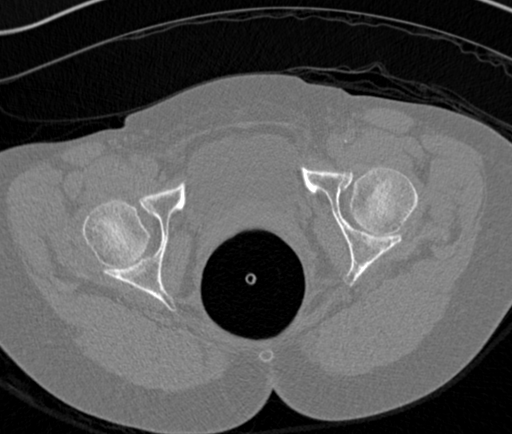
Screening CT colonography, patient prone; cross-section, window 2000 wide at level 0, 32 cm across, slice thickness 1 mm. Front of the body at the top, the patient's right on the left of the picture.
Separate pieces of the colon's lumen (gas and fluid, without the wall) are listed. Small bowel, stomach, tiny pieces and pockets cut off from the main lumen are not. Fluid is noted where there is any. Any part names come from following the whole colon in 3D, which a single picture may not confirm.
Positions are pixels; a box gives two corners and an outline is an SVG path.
Height: about 13 cm below the iliac crests. The open lumen of the colon shows in one place.
1. Rectum, near the midline: x1=202 y1=231 x2=303 y2=338; 6.3 cm wide.
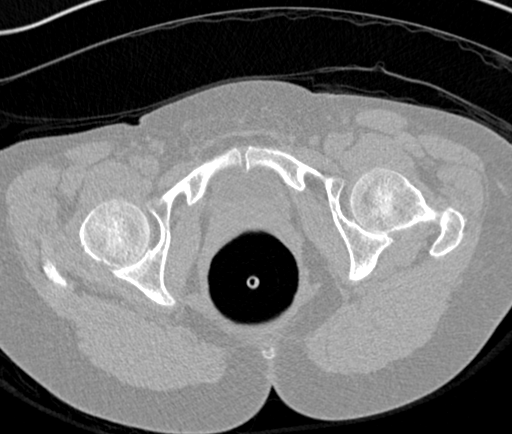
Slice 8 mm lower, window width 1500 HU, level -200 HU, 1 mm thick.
One piece of colon lumen.
1. Rectum, near the midline: x1=209 y1=233 x2=297 y2=322; 5.3 cm wide.
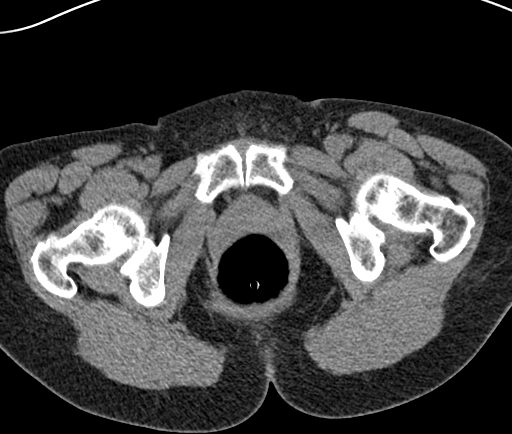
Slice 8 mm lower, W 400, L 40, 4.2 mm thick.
The open lumen of the colon shows in one place.
1. Rectum, near the midline: x1=223 y1=238 x2=285 y2=296; 3.5 cm wide.